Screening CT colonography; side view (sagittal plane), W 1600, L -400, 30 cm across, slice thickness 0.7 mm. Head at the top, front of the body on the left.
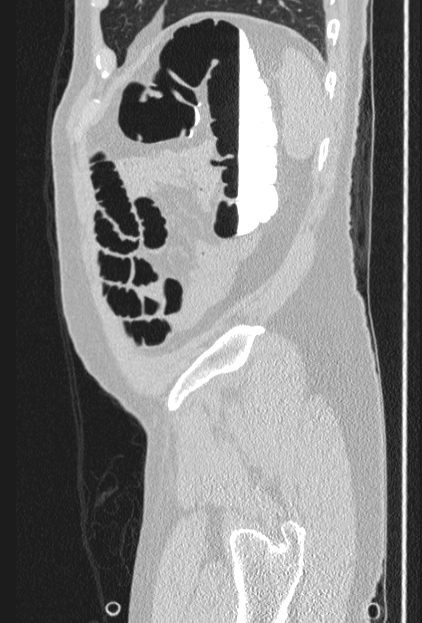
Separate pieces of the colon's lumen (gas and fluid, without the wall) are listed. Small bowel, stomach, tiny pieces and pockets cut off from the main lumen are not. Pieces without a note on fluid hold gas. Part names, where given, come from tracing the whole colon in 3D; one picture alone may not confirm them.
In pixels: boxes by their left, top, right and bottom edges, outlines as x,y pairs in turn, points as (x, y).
Position: supine (lying on the back), as the fluid layers on the back side.
The plane lies 11 cm left of the midline. Colon lumen: one piece.
1. Stretch from the descending colon to the transverse colon: outline (207,19,244,33,277,135,271,183,277,197,242,199,276,202,275,211,248,232,225,237,215,230,219,205,229,208,238,198,225,192,229,185,222,174,228,167,212,163,235,158,232,152,220,154,211,126,217,119,207,84,219,59,210,60,195,86,165,69,194,94,196,104,170,89,178,102,197,109,191,133,182,127,176,136,144,142,140,133,135,140,125,134,119,123,127,86,143,87,140,103,148,96,161,98,163,93,151,87,158,85,161,52,179,28); 4.1 cm wide; fluid fills about 35%, tagged (1210 HU), up to 31 mm deep, fluid at (l=235, t=29, r=277, b=235) and (l=194, t=109, r=199, b=122).